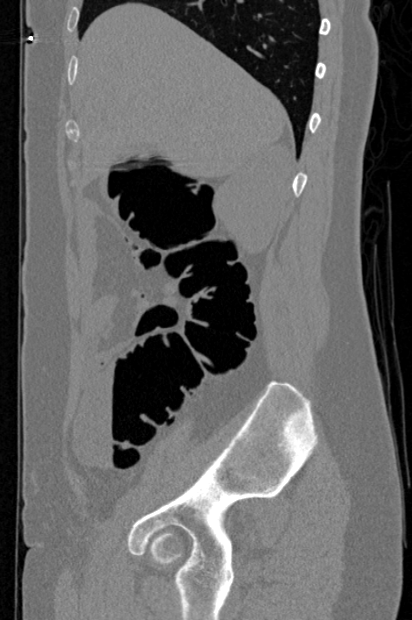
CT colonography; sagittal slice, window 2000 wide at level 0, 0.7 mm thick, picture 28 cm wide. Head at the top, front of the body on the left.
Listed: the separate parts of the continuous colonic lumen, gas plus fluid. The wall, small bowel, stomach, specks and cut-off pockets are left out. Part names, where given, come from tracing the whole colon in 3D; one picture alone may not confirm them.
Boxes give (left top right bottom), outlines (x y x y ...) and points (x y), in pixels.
Position: prone, as the fluid layers on the front side.
The plane lies 7 cm right of the midline. The open lumen of the colon shows in 3 places.
| Part | Place | Width | Content |
| --- | --- | --- | --- |
| colon | outline (172 333 182 338 199 365 203 375 199 383 188 389 183 384 178 387 183 394 180 405 174 410 168 405 164 407 166 418 173 419 169 424 166 420 158 424 144 412 138 415 155 429 144 443 135 445 128 439 112 437 113 449 117 446 120 450 137 451 138 458 133 464 121 468 113 458 110 462 97 460 98 442 89 426 92 380 105 371 114 377 118 359 126 359 137 345 143 348 151 336 161 335 169 348 167 335) | 4.2 cm | 20% of it is fluid, untagged (30 HU), up to 18 mm deep, fluid at (89 371 114 462) |
| colon | (98 165 214 248) | 4.4 cm | under 5% fluid, untagged (30 HU), up to 9 mm deep, fluid at (98 172 110 194) |
| colon | outline (211 241 229 241 234 245 236 258 225 262 230 266 240 263 246 272 244 283 249 292 245 301 253 306 255 328 251 340 238 331 234 333 248 346 235 368 221 372 205 367 203 363 213 368 214 364 192 346 185 334 186 321 205 328 210 325 193 317 192 302 212 299 213 295 208 293 213 293 217 286 205 285 185 297 179 284 193 275 188 272 193 264 187 264 175 277 164 263 170 254) | 2.9 cm | gas only |